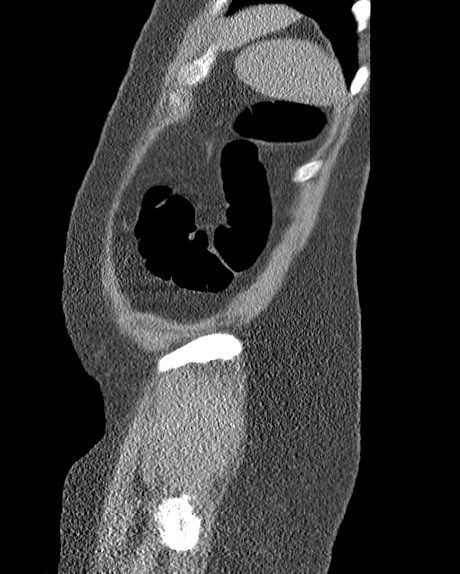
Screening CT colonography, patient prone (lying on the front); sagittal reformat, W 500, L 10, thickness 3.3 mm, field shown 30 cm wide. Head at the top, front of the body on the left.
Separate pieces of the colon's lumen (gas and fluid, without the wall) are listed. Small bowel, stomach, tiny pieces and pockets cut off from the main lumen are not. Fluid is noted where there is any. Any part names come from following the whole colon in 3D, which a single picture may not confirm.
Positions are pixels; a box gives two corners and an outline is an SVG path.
The plane lies 13 cm left of the midline. 3 separate pieces of colon lumen.
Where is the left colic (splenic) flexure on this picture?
x1=238 y1=102 x2=323 y2=139, 2.3 cm wide.
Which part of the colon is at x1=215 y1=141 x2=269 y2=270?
Transverse colon near the left colic (splenic) flexure, 2.6 cm wide.
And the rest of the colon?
Transverse colon, outline M156 189L165 193L144 211H157L175 196L187 202L194 228L186 234V239L192 243L198 232L204 234V250L231 274L224 287L214 290L204 281L203 289L189 288L178 284L172 273L167 278L161 277L147 266L149 257L139 249L143 236L137 233V227L148 196Z, 2.9 cm wide.